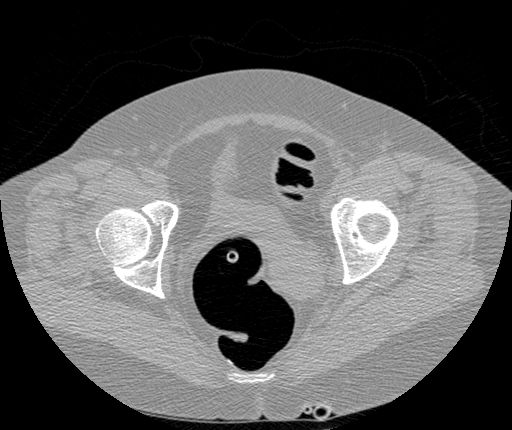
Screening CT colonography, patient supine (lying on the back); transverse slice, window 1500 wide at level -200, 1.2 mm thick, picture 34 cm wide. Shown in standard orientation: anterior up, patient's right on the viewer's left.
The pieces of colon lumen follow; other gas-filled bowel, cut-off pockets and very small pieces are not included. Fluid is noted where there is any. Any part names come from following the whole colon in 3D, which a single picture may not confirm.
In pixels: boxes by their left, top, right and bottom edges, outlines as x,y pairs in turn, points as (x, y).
Height: about 12 cm below the iliac crests. The open lumen of the colon shows in 3 places.
1. Rectum near the sigmoid colon, near the midline: outline (241,238,253,243,260,256,260,264,246,284,252,286,263,281,284,300,293,317,286,343,262,366,252,370,236,365,219,347,221,336,246,343,248,333,208,322,198,308,193,289,194,273,201,260,218,244); 3.6 cm wide.
2. Sigmoid colon, near the midline: outline (280,159,283,159,296,167,309,171,307,174,309,177,311,177,312,184,310,186,305,186,299,182,297,182,295,185,287,183,278,183,276,174,279,172); 1.3 cm wide.
3. Sigmoid colon, on the patient's left: (l=287, t=144, r=313, b=159); 0.8 cm wide.